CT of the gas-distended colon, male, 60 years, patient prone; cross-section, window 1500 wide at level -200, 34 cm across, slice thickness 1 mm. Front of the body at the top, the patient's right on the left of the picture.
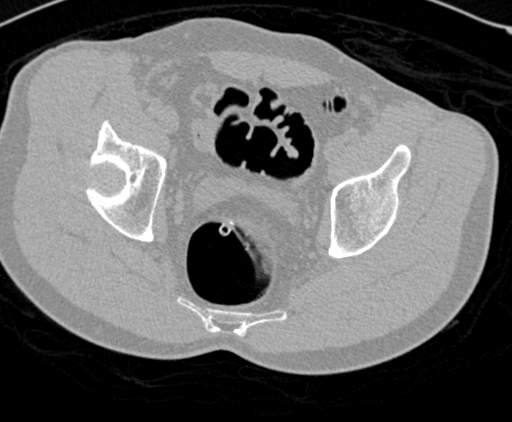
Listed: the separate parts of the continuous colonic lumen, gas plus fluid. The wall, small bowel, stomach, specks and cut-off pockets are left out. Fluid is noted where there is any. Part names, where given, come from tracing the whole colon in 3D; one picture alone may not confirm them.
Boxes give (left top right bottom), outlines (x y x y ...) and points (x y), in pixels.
The slice lies about 13 cm below the top of the iliac crests. Colon lumen: 3 pieces.
Rectum at (187 223 266 304): 4.2 cm wide. Sigmoid colon, near the midline, at outline (294 113 299 114 313 141 309 165 297 175 280 178 263 168 251 170 246 166 245 159 233 165 224 161 216 149 216 140 225 120 235 116 229 125 246 123 248 129 244 138 247 141 251 139 255 127 266 127 276 138 269 156 273 158 282 147 286 156 295 160 299 151 291 143 292 138 286 136 290 126 278 127 286 115): 2.0 cm wide. Sigmoid colon, near the midline, at outline (264 88 268 89 275 94 275 97 268 102 269 108 272 111 275 111 281 106 284 106 282 113 275 115 271 120 267 117 260 118 254 113 257 106 263 100 263 96 260 93 260 91): 0.9 cm wide.
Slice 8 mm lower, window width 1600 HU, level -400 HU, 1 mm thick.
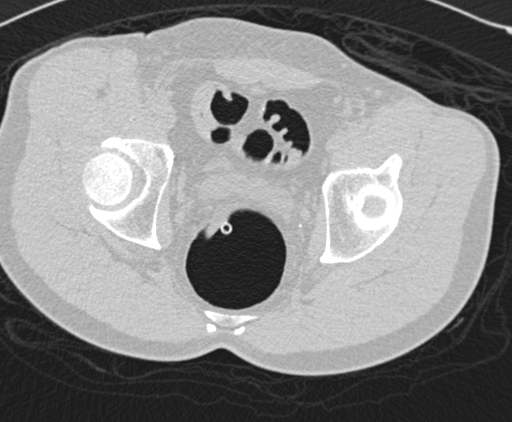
3 separate pieces of colon lumen.
Rectum, near the midline, at (186 211 285 308): 4.9 cm wide. Sigmoid colon, near the midline, at (244 130 272 158): 1.6 cm wide. Sigmoid colon, near the midline, at outline (269 101 282 101 289 109 295 111 301 117 308 134 306 150 303 152 300 148 293 146 293 141 291 139 286 140 284 138 284 135 289 130 286 126 279 130 273 127 281 118 278 113 274 112 269 118 264 118 267 103): 1.3 cm wide.
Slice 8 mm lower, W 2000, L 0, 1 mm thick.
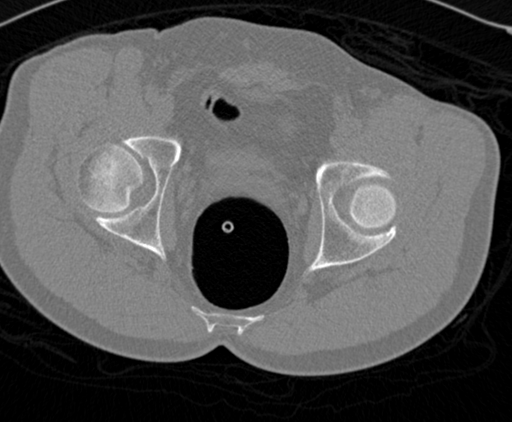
The open lumen of the colon shows in one place.
Rectum, near the midline, at (193 198 287 308): 6.2 cm wide.